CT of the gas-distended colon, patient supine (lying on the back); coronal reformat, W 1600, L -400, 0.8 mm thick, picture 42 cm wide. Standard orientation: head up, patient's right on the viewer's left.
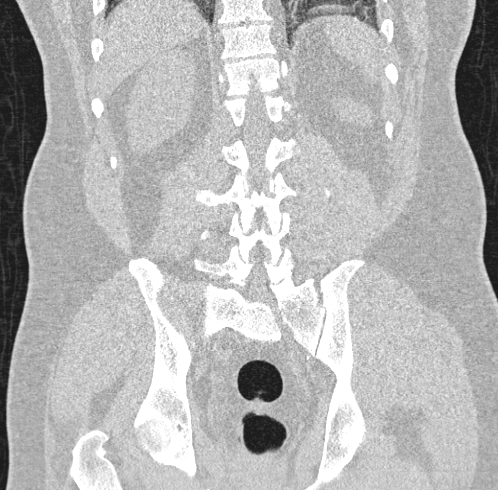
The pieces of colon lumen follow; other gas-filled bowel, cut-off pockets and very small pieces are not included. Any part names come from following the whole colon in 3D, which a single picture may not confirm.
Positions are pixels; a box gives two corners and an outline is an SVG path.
The open lumen of the colon shows in 2 places.
| Part | Side | Place | Width | Content |
| --- | --- | --- | --- | --- |
| rectum | near the midline | x1=238 y1=361 x2=281 y2=401 | 2.4 cm | filled with gas |
| rectum | near the midline | x1=243 y1=413 x2=285 y2=453 | 2.8 cm | gas only |